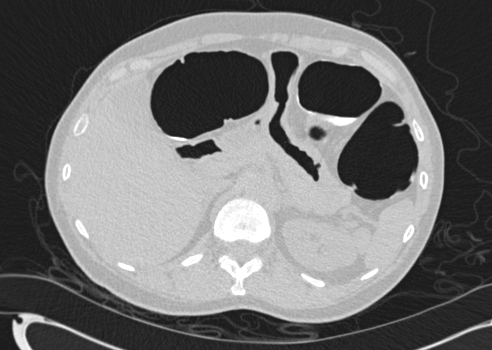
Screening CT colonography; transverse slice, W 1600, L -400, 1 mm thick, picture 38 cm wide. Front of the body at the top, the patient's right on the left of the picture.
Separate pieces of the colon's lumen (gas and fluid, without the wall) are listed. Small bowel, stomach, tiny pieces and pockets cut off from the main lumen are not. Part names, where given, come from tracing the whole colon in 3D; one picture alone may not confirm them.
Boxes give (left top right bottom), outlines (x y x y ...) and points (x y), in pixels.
Patient supine (lying on the back): fluid settles along the back wall.
Height: about 15 cm above the iliac crests. Colon lumen: 4 pieces.
Hepatic flexure, on the patient's right, at (151 51 267 137): 5.6 cm wide, gas-filled; some tagged residue lies along the wall. Transverse colon, on the patient's left, at (299 61 380 124): 4.4 cm wide, about 5% fluid, tagged bright, near 560 HU, up to 9 mm deep, fluid at (323 113 355 124). Transverse colon near the left colic (splenic) flexure, on the patient's left, at (311 128 323 138): 0.7 cm wide, gas only. Descending colon near the left colic (splenic) flexure, on the patient's left, at (338 102 417 199): 5.4 cm wide, gas-filled, no fluid.
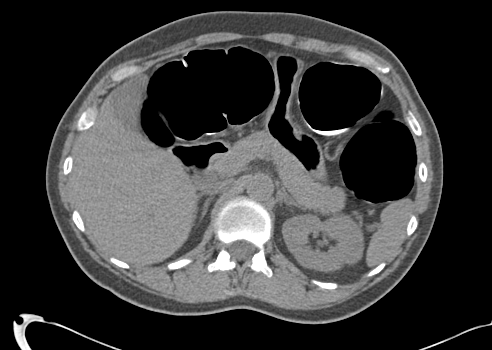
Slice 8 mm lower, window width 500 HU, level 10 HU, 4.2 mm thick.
The open lumen of the colon shows in 4 places.
Ascending colon near the hepatic flexure, on the patient's right, at outline (146 103 170 135 172 139 169 144 164 145 156 142 149 136 146 131 143 119 143 113): 1.4 cm wide, gas-filled, no fluid. Hepatic flexure, near the midline, at (149 48 273 139): 4.9 cm wide, gas-filled, no fluid. Transverse colon, on the patient's left, at (300 63 379 134): 5.0 cm wide, under 5% fluid, contrast-tagged, about 520 HU, up to 6 mm deep, fluid at (317 127 346 134). Descending colon, on the patient's left, at (341 122 415 201): 4.7 cm wide, gas only.
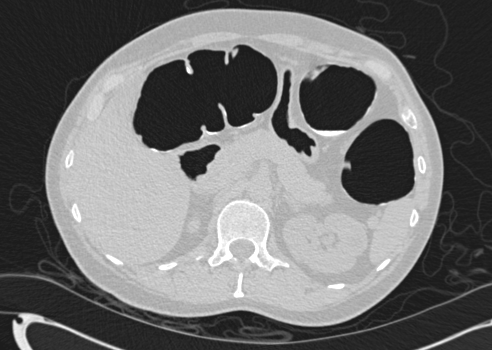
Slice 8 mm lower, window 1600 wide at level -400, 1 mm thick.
3 separate pieces of colon lumen.
Hepatic flexure running into the ascending colon, on the patient's right, at (134 45 276 150): 5.3 cm wide, gas-filled; some tagged residue lies along the wall. Transverse colon, on the patient's left, at (300 65 375 135): 4.6 cm wide, fluid fills about 5%, tagged bright, near 560 HU, up to 6 mm deep, fluid at (314 128 344 135). Descending colon, on the patient's left, at (342 119 413 203): 4.8 cm wide, gas only.